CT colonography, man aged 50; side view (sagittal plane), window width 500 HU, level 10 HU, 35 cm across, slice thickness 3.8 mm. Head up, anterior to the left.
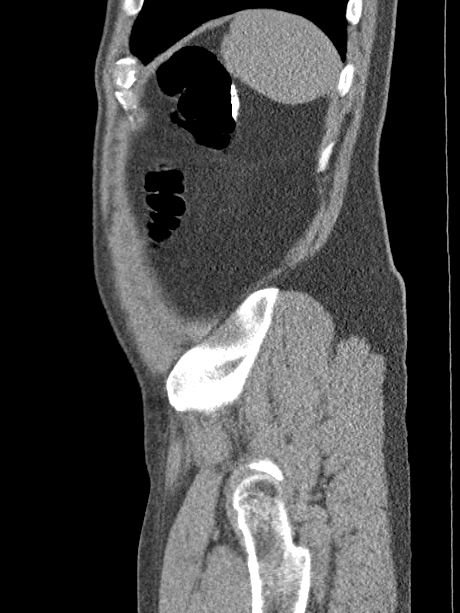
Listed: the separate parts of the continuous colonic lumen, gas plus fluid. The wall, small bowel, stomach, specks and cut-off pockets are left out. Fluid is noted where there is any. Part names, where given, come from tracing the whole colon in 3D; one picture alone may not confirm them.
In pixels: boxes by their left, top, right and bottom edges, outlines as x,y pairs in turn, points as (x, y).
The fluid lies against the back wall of the bowel, so the patient is supine (face up).
The plane lies 13 cm left of the midline. 3 separate pieces of colon lumen.
Descending colon at outline (172,171,179,173,180,179,177,181,181,185,182,191,170,191,167,193,171,197,179,198,183,202,183,209,180,213,168,214,169,217,176,219,177,222,175,226,169,227,161,225,153,217,153,213,158,215,160,211,154,208,150,197,159,196,160,190,158,188,147,189,146,186,152,173,160,175,161,173): 1.6 cm wide. Descending colon at (l=153, t=224, r=167, b=238): 0.7 cm wide. Descending colon running into the splenic flexure at outline (185,47,197,47,214,56,229,83,234,85,238,105,232,119,233,128,218,133,227,138,222,146,202,141,184,125,198,120,195,116,186,117,179,109,180,98,190,94,188,87,168,92,162,86,160,71): 3.6 cm wide, about 5% fluid, tagged bright, near 720 HU, up to 8 mm deep, fluid at (l=229, t=84, r=238, b=118).